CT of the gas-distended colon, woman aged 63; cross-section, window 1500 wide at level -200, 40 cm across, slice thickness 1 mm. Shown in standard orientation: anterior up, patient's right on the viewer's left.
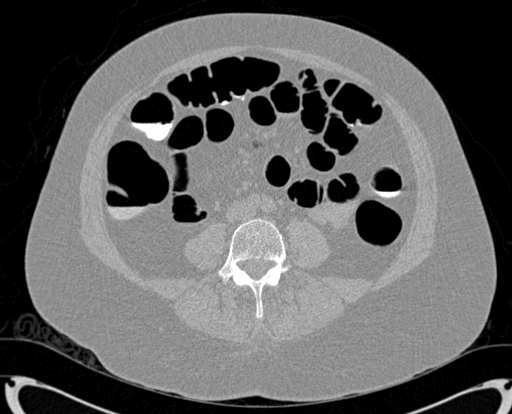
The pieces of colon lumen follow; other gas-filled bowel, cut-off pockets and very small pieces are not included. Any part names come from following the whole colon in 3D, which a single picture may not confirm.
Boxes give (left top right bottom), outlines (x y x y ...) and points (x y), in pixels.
The fluid lies against the back wall of the bowel, so the patient is supine.
Level: about 2 cm above the iliac crests. 7 separate pieces of colon lumen.
1. Ascending colon, on the patient's right: (107 141 168 218); 3.3 cm wide; 10% of it is fluid, about 200 HU, up to 11 mm deep, fluid at (108 205 144 218).
2. Transverse colon, on the patient's right: (131 93 172 140); 2.9 cm wide; fluid fills about 35%, tagged bright, near 750 HU, up to 16 mm deep, fluid at (132 121 171 140).
3. Transverse colon, on the patient's right: outline (232 57 240 61 248 57 274 63 278 66 276 79 257 90 247 87 242 94 230 90 229 100 219 101 217 93 212 90 214 101 206 106 200 102 195 106 191 100 184 104 169 90 168 84 180 75 186 75 191 82 191 72 200 67 205 67 207 76 212 78 211 65); 2.6 cm wide; gas, with bright residue at its wall.
4. Transverse colon, on the patient's left: (324 80 338 95); 0.9 cm wide; gas-filled, no fluid.
5. Transverse colon, on the patient's left: outline (348 83 363 90 372 98 370 103 372 108 377 105 380 107 380 115 376 120 364 123 357 117 353 122 348 122 343 115 343 111 333 105 334 98 344 85); 2.3 cm wide; no fluid.
6. Descending colon, on the patient's left: (356 201 401 244); 3.0 cm wide; filled with gas.
7. Transverse colon, on the patient's left: (375 169 400 196); 2.0 cm wide; 20% of it is fluid, contrast-tagged, about 650 HU, up to 6 mm deep, fluid at (377 189 399 196).